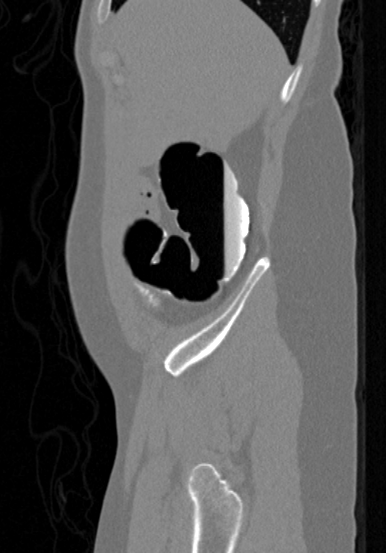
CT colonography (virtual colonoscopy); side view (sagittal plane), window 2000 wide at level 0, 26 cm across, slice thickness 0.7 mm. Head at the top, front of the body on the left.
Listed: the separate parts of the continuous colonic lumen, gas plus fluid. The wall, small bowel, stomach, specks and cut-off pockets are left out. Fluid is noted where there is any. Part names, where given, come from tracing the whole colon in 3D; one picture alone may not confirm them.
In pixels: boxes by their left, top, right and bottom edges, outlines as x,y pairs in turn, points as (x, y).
Position: supine (lying on the back), as the fluid layers on the back side.
The plane lies 10 cm right of the midline. One piece of colon lumen.
1. Ascending colon near the cecum: outline (176,143,197,145,196,157,212,152,225,160,237,180,237,193,249,211,248,233,243,240,245,252,239,267,229,280,217,278,216,290,199,301,178,298,167,287,141,280,125,255,129,229,138,220,149,220,161,231,150,265,161,261,167,241,174,235,188,248,189,270,195,272,199,267,200,257,189,239,191,234,180,227,179,210,169,205,162,187,161,160); 4.4 cm wide; fluid fills about 20%, contrast-tagged, about 550 HU, up to 20 mm deep, fluid at (l=221, t=160, r=249, b=280).